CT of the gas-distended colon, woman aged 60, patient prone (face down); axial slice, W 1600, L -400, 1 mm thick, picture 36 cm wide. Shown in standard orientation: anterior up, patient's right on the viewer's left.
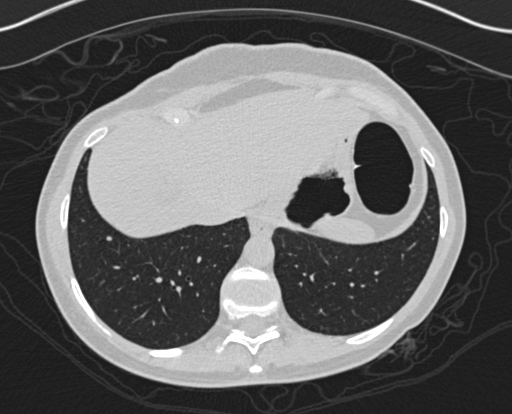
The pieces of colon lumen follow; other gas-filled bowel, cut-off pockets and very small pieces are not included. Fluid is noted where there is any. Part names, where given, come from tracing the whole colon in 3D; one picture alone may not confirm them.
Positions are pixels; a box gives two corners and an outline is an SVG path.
Height: about 17 cm above the iliac crests. The open lumen of the colon shows in one place.
1. Left colic (splenic) flexure, on the patient's left: x1=354 y1=122 x2=412 y2=213; 3.7 cm wide.